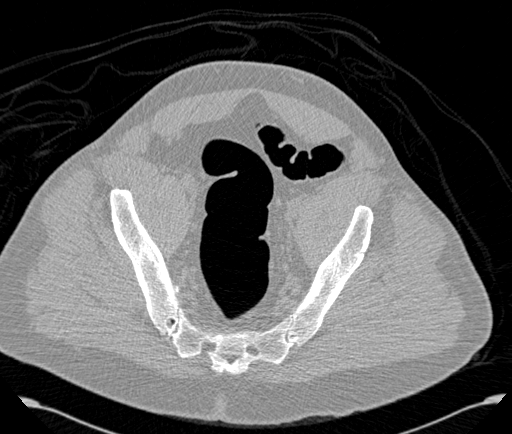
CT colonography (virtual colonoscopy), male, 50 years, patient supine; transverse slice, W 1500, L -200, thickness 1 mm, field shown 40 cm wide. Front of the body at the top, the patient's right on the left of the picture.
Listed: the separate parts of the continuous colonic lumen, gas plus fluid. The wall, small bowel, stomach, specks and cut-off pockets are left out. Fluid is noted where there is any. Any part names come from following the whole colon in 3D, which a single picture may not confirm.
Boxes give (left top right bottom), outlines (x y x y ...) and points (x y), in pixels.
Level: about 10 cm below the top of the iliac crests. 2 separate pieces of colon lumen.
| Part | Side | Place | Width |
| --- | --- | --- | --- |
| stretch from the rectum to the sigmoid colon | near the midline | (200 140 272 317) | 5.1 cm |
| sigmoid colon | on the patient's left | outline (266 126 278 129 283 135 282 140 277 143 279 149 285 145 291 145 295 149 288 159 290 164 295 162 302 151 306 152 307 158 311 160 313 157 311 151 325 144 333 146 340 152 342 159 335 169 326 171 322 175 311 177 306 173 304 178 290 178 284 174 283 167 274 164 265 151 265 145 258 132) | 2.0 cm |
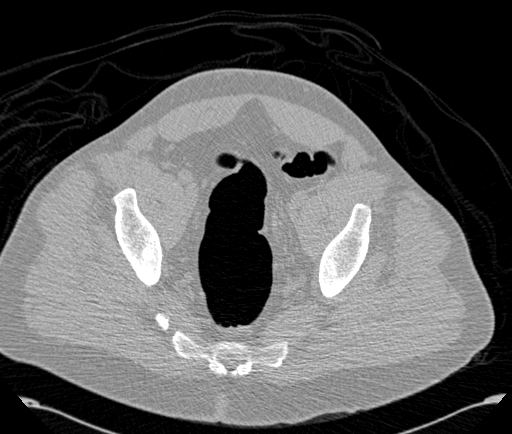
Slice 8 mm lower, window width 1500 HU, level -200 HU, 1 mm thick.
Colon lumen: 3 pieces.
| Part | Side | Place | Width |
| --- | --- | --- | --- |
| rectum near the sigmoid colon | near the midline | (199 161 271 326) | 5.6 cm |
| sigmoid colon | near the midline | (219 154 236 167) | 0.9 cm |
| sigmoid colon | on the patient's left | outline (302 152 308 155 310 161 315 159 314 155 316 153 323 152 332 162 328 162 326 164 326 168 323 172 313 173 312 175 306 174 304 176 298 177 290 175 283 170 282 167 286 163 290 164 297 154) | 1.5 cm |
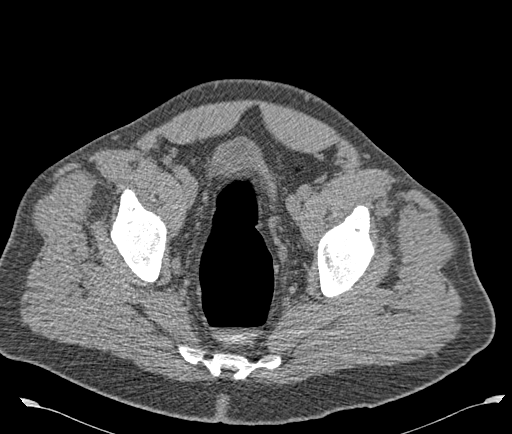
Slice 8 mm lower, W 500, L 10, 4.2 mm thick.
One piece of colon lumen.
| Part | Side | Place | Width | Content |
| --- | --- | --- | --- | --- |
| rectum near the sigmoid colon | near the midline | (200 185 272 346) | 5.6 cm | 10% of it is fluid, untagged (100 HU), up to 17 mm deep, fluid at (211 325 255 346) |